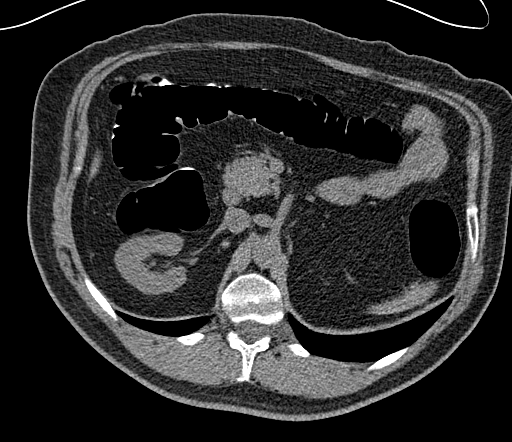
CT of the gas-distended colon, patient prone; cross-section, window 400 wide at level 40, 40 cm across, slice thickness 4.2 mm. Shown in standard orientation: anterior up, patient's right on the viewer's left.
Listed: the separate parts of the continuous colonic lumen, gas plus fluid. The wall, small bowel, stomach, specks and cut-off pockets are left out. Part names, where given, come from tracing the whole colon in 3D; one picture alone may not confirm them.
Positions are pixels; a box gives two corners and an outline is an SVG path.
The slice lies about 13 cm above the iliac crests. The open lumen of the colon shows in 3 places.
Transverse colon running into the hepatic flexure, across the midline, at outline M163 80L184 89H256L307 102L324 113L323 126L328 117L335 126L344 121V140L352 119L362 120L363 129L368 120L376 121L390 136L396 134L401 149L392 160L298 142L255 115L228 108L209 122L196 116L193 125L176 114L180 129L159 132L176 139V156L148 167L173 168L159 176H128L113 152L119 112Z: 3.7 cm wide, a little fluid, tagged bright, near 460 HU, up to 6 mm deep, fluid at x1=154 y1=80 x2=172 y2=87. Hepatic flexure running into the ascending colon, on the patient's right, at x1=118 y1=170 x2=207 y2=231: 3.7 cm wide, gas-filled; some tagged residue lies along the wall. Descending colon, on the patient's left, at x1=410 y1=201 x2=458 y2=274: 3.6 cm wide, filled with gas.
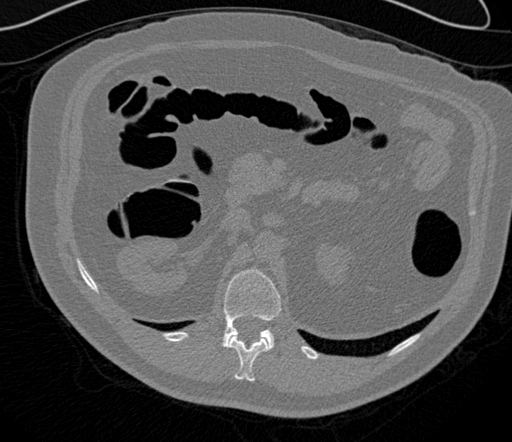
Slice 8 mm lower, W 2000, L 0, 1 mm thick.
6 separate pieces of colon lumen.
Ascending colon near the hepatic flexure, on the patient's right, at outline M112 211H115L117 213L123 236L115 234L108 225V216Z: 0.9 cm wide, no fluid. Transverse colon running into the hepatic flexure, across the midline, at outline M175 89L189 95L197 89L222 97L265 96L293 106L297 117L301 115L309 125L298 130L270 126L256 115L248 117L229 110L209 119L193 113L192 120L186 123L167 113L163 118L175 123V129L145 136L172 138L175 153L170 161L151 168L126 162L120 150V134L126 125L135 126L156 100L166 99Z: 2.4 cm wide, gas only. Ascending colon near the hepatic flexure, on the patient's right, at x1=124 y1=189 x2=200 y2=237: 3.5 cm wide, no fluid. Hepatic flexure running into the ascending colon, on the patient's right, at x1=165 y1=183 x2=197 y2=195: 0.7 cm wide, gas, with bright residue at its wall. Transverse colon, on the patient's left, at x1=372 y1=135 x2=386 y2=147: 0.9 cm wide, gas-filled, no fluid. Descending colon, on the patient's left, at x1=412 y1=210 x2=460 y2=276: 3.6 cm wide, gas-filled, no fluid.
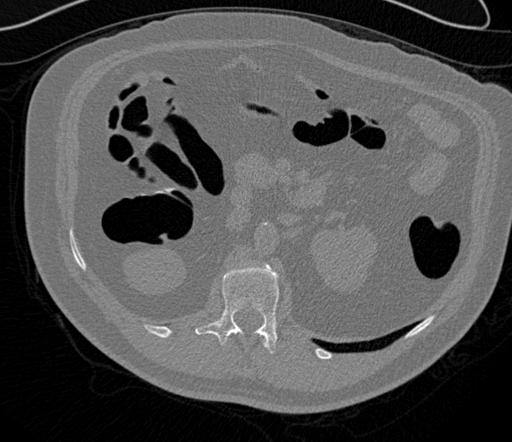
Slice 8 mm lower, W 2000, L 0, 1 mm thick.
Colon lumen: 3 pieces.
Ascending colon near the hepatic flexure, on the patient's right, at x1=102 y1=194 x2=192 y2=243: 3.4 cm wide, gas-filled; some tagged residue lies along the wall. Hepatic flexure running into the ascending colon, on the patient's right, at x1=172 y1=191 x2=191 y2=206: 0.4 cm wide, gas only. Descending colon, on the patient's left, at x1=409 y1=217 x2=459 y2=277: 3.2 cm wide, no fluid.